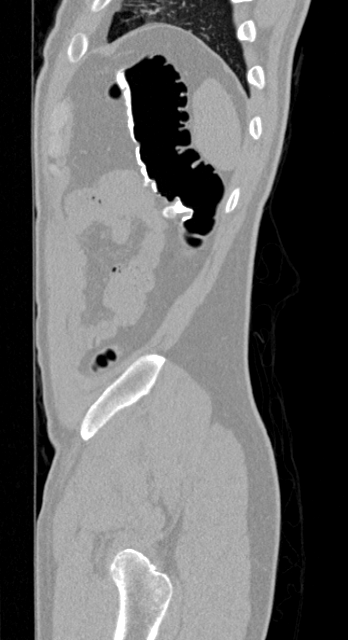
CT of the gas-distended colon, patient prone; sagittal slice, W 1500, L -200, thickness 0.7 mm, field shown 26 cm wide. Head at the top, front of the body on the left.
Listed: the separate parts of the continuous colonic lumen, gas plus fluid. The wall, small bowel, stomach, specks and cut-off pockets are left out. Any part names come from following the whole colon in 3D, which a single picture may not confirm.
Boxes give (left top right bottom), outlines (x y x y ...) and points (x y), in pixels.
The plane lies 12 cm left of the midline. Colon lumen: 4 pieces.
1. Sigmoid-descending junction: (97 350 114 365); 0.7 cm wide; no fluid.
2. Left colic (splenic) flexure: (110 85 120 97); 0.7 cm wide; gas-filled, no fluid.
3. Descending colon running into the left colic (splenic) flexure: outline (154 56 163 57 162 65 170 65 178 73 174 82 181 82 186 88 178 95 185 96 185 105 176 109 186 112 188 118 179 120 183 126 177 129 188 131 189 143 176 144 176 153 188 149 196 152 199 157 190 167 202 162 210 165 222 184 222 194 211 218 213 223 205 234 187 230 181 222 189 212 176 211 174 207 180 197 175 195 169 200 155 192 152 183 144 180 137 163 135 148 141 144 131 138 125 91 117 81 117 73); 4.0 cm wide; fluid fills about 10%, tagged bright, near 920 HU, fluid at (117 70 135 138), (135 145 160 193) and (174 198 193 223).
4. Descending colon: (187 237 200 246); 0.6 cm wide; filled with gas.